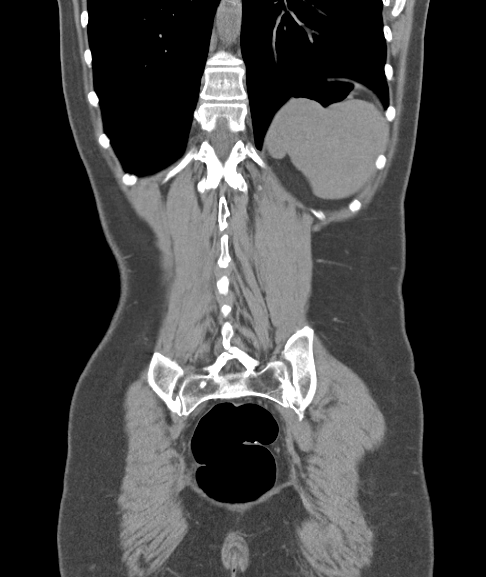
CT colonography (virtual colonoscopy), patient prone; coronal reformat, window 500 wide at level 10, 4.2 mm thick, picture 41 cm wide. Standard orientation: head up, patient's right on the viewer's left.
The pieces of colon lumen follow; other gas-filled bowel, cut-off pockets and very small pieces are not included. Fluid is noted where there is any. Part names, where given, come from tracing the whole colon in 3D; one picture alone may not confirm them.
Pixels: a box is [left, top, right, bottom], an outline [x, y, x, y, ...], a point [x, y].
The open lumen of the colon shows in one place.
1. Colon, across the midline: [193, 404, 277, 500]; 4.6 cm wide.